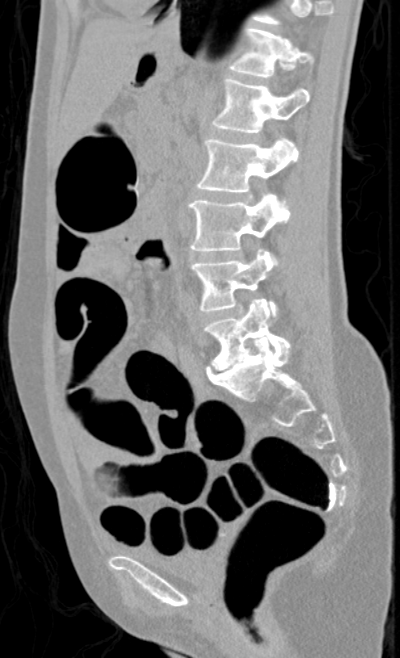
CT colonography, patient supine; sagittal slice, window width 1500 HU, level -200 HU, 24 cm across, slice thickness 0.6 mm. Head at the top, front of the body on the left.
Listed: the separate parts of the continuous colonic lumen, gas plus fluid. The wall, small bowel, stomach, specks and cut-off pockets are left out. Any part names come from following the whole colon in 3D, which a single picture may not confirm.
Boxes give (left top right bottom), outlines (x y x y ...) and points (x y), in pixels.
The plane lies 2 cm left of the midline. 4 separate pieces of colon lumen.
| Part | Place | Width | Content |
| --- | --- | --- | --- |
| colon | (56 137 135 231) | 4.3 cm | gas-filled, no fluid |
| colon | (195 401 243 460) | 2.7 cm | gas-filled, no fluid |
| colon | outline (275 500 313 512 323 523 323 534 302 555 274 566 266 574 261 598 249 618 238 619 225 601 229 557 255 512) | 3.6 cm | gas only |
| colon | outline (266 437 276 437 293 445 311 458 327 478 332 479 334 502 330 509 291 497 268 484 252 457 256 445) | 2.7 cm | fluid fills about 5%, contrast-tagged, about 930 HU, up to 5 mm deep, fluid at (326 478 334 509) |